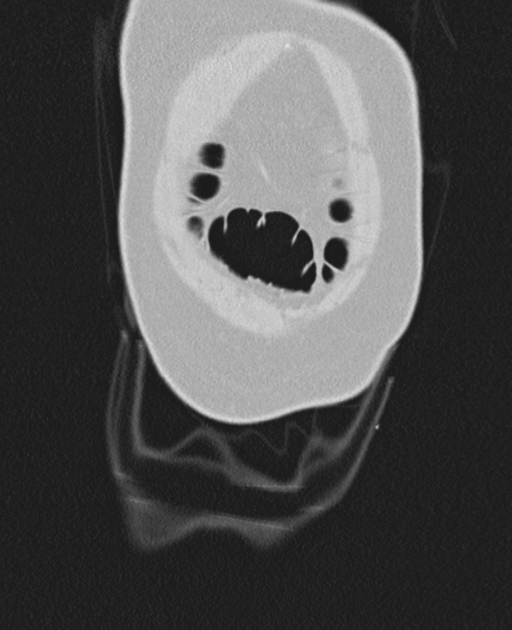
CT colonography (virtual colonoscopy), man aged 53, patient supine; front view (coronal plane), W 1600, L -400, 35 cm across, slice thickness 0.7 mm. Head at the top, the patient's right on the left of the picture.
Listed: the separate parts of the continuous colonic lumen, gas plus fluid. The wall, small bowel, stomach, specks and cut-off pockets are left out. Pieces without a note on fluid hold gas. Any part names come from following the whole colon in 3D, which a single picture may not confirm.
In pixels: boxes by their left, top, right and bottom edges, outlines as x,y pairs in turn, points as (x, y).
6 separate pieces of colon lumen.
1. Transverse colon, on the patient's right: (l=193, t=175, r=217, b=198); 1.5 cm wide.
2. Transverse colon near the hepatic flexure, on the patient's right: (l=204, t=145, r=222, b=167); 1.2 cm wide.
3. Transverse colon, near the midline: (l=209, t=209, r=315, b=290); 3.5 cm wide.
4. Transverse colon, on the patient's left: (l=323, t=265, r=332, b=281); 0.6 cm wide.
5. Transverse colon, on the patient's left: (l=325, t=238, r=346, b=268); 1.5 cm wide.
6. Transverse colon, on the patient's left: (l=331, t=201, r=349, b=221); 1.2 cm wide.